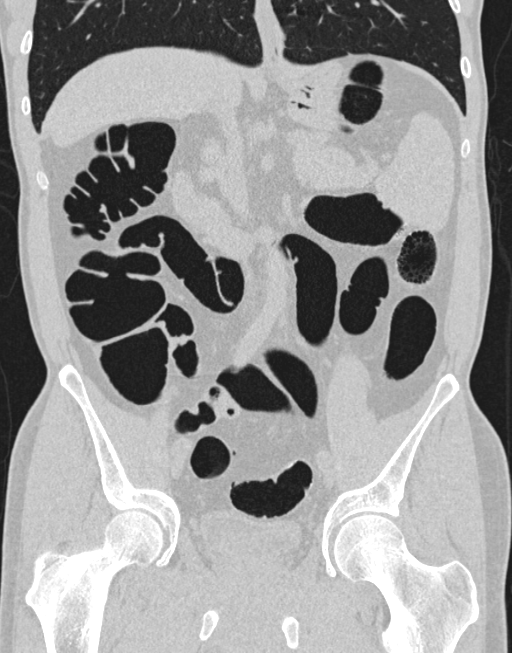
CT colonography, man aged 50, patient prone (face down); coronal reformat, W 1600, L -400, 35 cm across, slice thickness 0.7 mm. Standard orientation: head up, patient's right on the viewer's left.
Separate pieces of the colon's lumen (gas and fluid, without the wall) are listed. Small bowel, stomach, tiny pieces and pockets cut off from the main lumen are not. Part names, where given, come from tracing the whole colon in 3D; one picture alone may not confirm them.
In pixels: boxes by their left, top, right and bottom edges, outlines as x,y pairs in turn, points as (x, y).
The open lumen of the colon shows in 10 places.
| Part | Side | Place | Width | Content |
| --- | --- | --- | --- | --- |
| transverse colon running into the hepatic flexure | on the patient's right | outline (148,122,166,124,174,133,161,191,142,185,152,201,140,205,129,197,136,211,118,210,117,220,101,203,98,212,109,226,98,229,102,239,73,233,73,227,85,225,70,220,65,198,77,198,73,187,91,196,76,182,78,174,86,172,97,183,89,167,99,156,118,173,114,157,134,170,128,136,112,151,109,130) | 3.0 cm | filled with gas |
| cecum near the ascending colon | on the patient's right | (l=66, t=252, r=164, b=341) | 3.7 cm | filled with gas |
| hepatic flexure | on the patient's right | (l=96, t=135, r=106, b=150) | 0.7 cm | no fluid |
| cecum | on the patient's right | (l=101, t=328, r=167, b=404) | 3.9 cm | gas only |
| sigmoid colon | on the patient's right | (l=191, t=437, r=228, b=476) | 2.3 cm | no fluid |
| sigmoid colon | near the midline | outline (298,461,310,469,311,478,302,488,302,498,285,513,256,516,234,505,233,483,236,487,270,479,275,484) | 2.3 cm | gas only |
| descending colon | on the patient's left | (l=305, t=193, r=401, b=245) | 3.2 cm | gas-filled, no fluid |
| descending colon running into the left colic (splenic) flexure | on the patient's left | (l=340, t=62, r=381, b=123) | 2.4 cm | no fluid |
| sigmoid-descending junction | on the patient's left | (l=385, t=296, r=435, b=378) | 3.0 cm | no fluid |
| descending colon | on the patient's left | (l=398, t=232, r=435, b=282) | 2.1 cm | almost all gas |